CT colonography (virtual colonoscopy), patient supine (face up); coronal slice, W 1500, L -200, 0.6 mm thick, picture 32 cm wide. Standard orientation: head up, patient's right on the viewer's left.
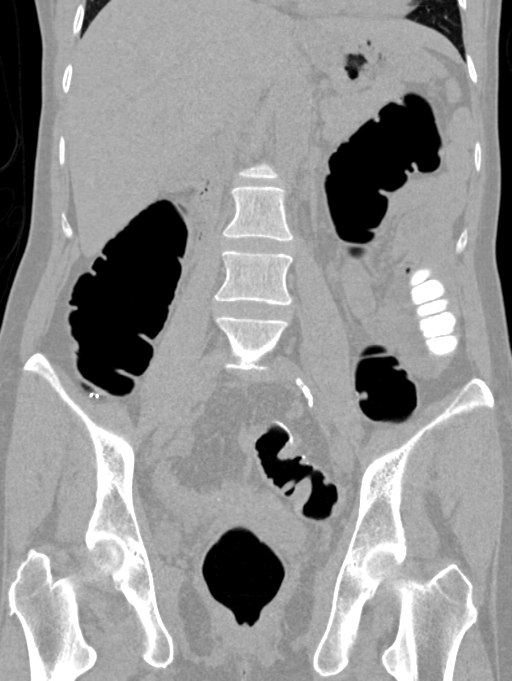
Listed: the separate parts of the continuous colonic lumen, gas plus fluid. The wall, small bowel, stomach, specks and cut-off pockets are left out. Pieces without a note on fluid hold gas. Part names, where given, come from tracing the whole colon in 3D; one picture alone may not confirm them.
Positions are pixels; a box gives two corners and an outline is an SVG path.
The open lumen of the colon shows in 6 places.
1. Colon, on the patient's right: outline M164 200L173 206L186 230L183 253L176 257L180 273L160 330L153 338L144 332L137 333L152 349L145 369L137 375L114 368L117 374L132 381L129 392L117 395L85 378L79 370L80 346L69 319L78 306L70 301L80 276H95L97 272L92 267L96 259L107 260L103 249L109 241L143 210Z; 4.8 cm wide.
2. Colon, near the midline: x1=203 y1=531 x2=283 y2=624; 4.3 cm wide.
3. Colon, near the midline: outline M271 429L287 435V440L275 454L278 460L282 462L300 457V466L311 467L313 473H321V482L325 486H334L336 498L325 517H312L304 513V506L313 491L310 474L297 482L293 478L289 479L280 487L274 483L272 476H268L256 442Z; 1.5 cm wide; gas, with bright residue at its wall.
4. Colon, on the patient's left: outline M408 95L420 97L430 108L440 141L436 152L438 165L422 172L411 161L412 170H403L406 178L400 186L394 190L377 189L386 198V208L377 225L366 230L372 233L371 238L366 242L343 239L336 229L326 191L330 158L365 123L371 119L378 123L384 106L391 102L405 106Z; 3.8 cm wide.
5. Colon, on the patient's left: x1=356 y1=357 x2=415 y2=419; 2.8 cm wide.
6. Colon, on the patient's left: outline M423 269L430 271L427 280H438L442 285L443 292L434 300L447 301L442 312L454 315L455 322L451 334L456 337V344L452 351L443 353L431 351L427 344L428 337L420 328V320L424 317L417 312L421 304L413 300L411 292L414 285L411 280L416 271Z; 1.8 cm wide; fluid-filled, almost no gas, tagged bright, near 1150 HU.